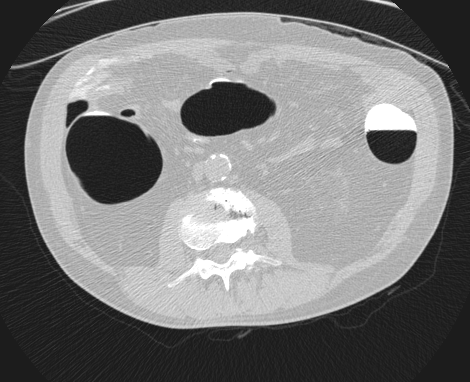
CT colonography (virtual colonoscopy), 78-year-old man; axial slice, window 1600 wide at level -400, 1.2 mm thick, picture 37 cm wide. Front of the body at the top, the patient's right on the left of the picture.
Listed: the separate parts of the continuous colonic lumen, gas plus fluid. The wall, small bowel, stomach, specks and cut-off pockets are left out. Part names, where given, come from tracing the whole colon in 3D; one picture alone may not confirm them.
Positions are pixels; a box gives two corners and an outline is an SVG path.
Patient prone (lying on the front): fluid settles along the anterior wall.
Level: about 6 cm above the top of the iliac crests. The open lumen of the colon shows in 3 places.
Colon, on the patient's right, at x1=66 y1=111 x2=161 y2=203: 6.1 cm wide, a little fluid, tagged bright, near 510 HU, up to 5 mm deep, fluid at x1=86 y1=111 x2=109 y2=116. Colon, across the midline, at x1=181 y1=78 x2=274 y2=135: 3.9 cm wide, a little fluid, tagged bright, near 470 HU, up to 5 mm deep, fluid at x1=212 y1=78 x2=230 y2=83. Colon, on the patient's left, at x1=366 y1=104 x2=415 y2=162: 3.8 cm wide, fluid fills about 45%, contrast-tagged, about 770 HU, up to 23 mm deep, fluid at x1=366 y1=104 x2=415 y2=133.